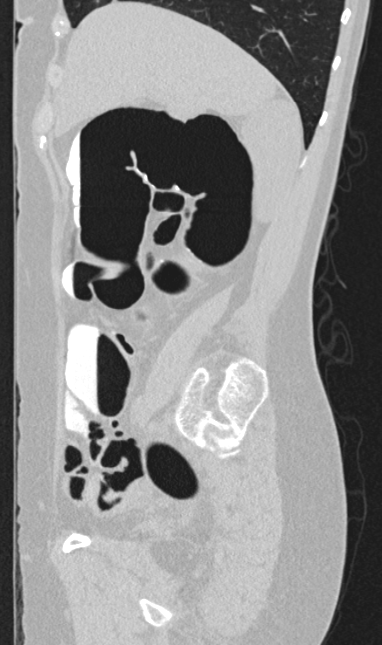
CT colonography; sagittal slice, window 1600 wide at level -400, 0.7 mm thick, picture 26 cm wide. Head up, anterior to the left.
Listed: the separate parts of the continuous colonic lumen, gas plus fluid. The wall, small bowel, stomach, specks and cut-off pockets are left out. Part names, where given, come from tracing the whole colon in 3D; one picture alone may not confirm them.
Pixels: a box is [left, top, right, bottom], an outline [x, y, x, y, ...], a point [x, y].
Position: prone, as the fluid layers on the anterior side.
The plane lies 6 cm right of the midline. The open lumen of the colon shows in 5 places.
Transverse colon at [62, 262, 100, 299]: 1.8 cm wide, 30% of it is fluid, tagged bright, near 780 HU, up to 10 mm deep, fluid at [62, 263, 75, 294]. Cecum at [65, 331, 129, 415]: 4.2 cm wide, about 55% fluid, tagged (460 HU), up to 25 mm deep, fluid at [65, 331, 100, 412]. Stretch from the transverse colon to the ascending colon at outline [122, 108, 163, 111, 183, 124, 200, 115, 219, 117, 248, 156, 252, 184, 250, 223, 244, 245, 231, 259, 212, 265, 186, 244, 187, 231, 198, 209, 196, 203, 207, 193, 191, 194, 175, 183, 157, 187, 138, 168, 136, 153, 131, 149, 132, 165, 125, 165, 124, 169, 133, 171, 149, 188, 148, 211, 134, 258, 143, 289, 129, 306, 115, 308, 98, 298, 92, 282, 116, 279, 130, 265, 101, 257, 83, 245, 82, 227, 75, 221, 74, 185, 67, 176, 66, 165, 78, 133, 96, 117]: 5.0 cm wide, fluid fills about 5%, tagged (970 HU), up to 10 mm deep, fluid at [66, 135, 80, 225]. Upper rectum or lowest sigmoid colon at [147, 445, 196, 498]: 2.5 cm wide, no fluid. Ascending colon at [153, 262, 186, 292]: 1.8 cm wide, no fluid.